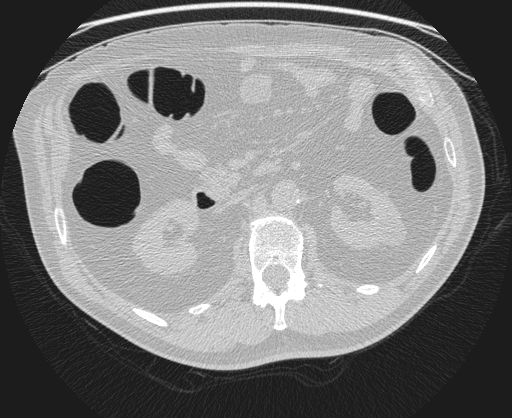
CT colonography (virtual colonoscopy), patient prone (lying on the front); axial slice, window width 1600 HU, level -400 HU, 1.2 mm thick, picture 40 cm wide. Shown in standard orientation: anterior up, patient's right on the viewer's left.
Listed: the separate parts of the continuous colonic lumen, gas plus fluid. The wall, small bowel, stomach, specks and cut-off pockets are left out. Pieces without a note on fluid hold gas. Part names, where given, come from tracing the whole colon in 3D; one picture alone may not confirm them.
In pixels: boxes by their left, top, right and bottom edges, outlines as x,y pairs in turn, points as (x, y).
Level: about 10 cm above the iliac crests. Colon lumen: 6 pieces.
1. Transverse colon near the hepatic flexure, on the patient's right: (l=69, t=83, r=119, b=142); 3.7 cm wide.
2. Ascending colon, on the patient's right: (l=73, t=161, r=139, b=226); 4.6 cm wide.
3. Transverse colon, on the patient's right: (l=128, t=71, r=147, b=101); 1.5 cm wide.
4. Transverse colon, on the patient's right: (l=153, t=67, r=204, b=119); 2.9 cm wide.
5. Descending colon, on the patient's left: (l=372, t=93, r=414, b=134); 3.0 cm wide.
6. Descending colon, on the patient's left: (l=406, t=137, r=435, b=190); 1.8 cm wide.
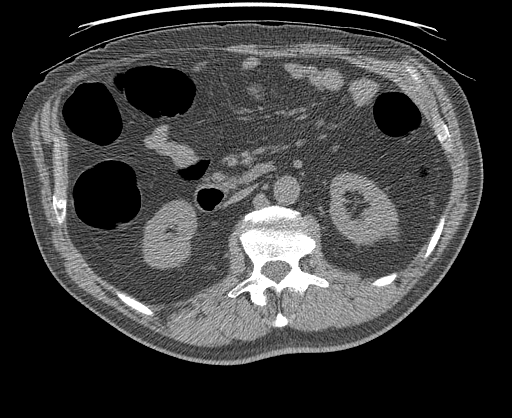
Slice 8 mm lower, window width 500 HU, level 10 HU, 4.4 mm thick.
4 separate pieces of colon lumen.
1. Transverse colon near the hepatic flexure, on the patient's right: (l=64, t=84, r=120, b=143); 3.8 cm wide.
2. Ascending colon, on the patient's right: (l=75, t=162, r=139, b=227); 3.9 cm wide.
3. Transverse colon, on the patient's right: (l=126, t=67, r=193, b=115); 3.3 cm wide.
4. Descending colon, on the patient's left: (l=375, t=94, r=419, b=135); 3.0 cm wide.
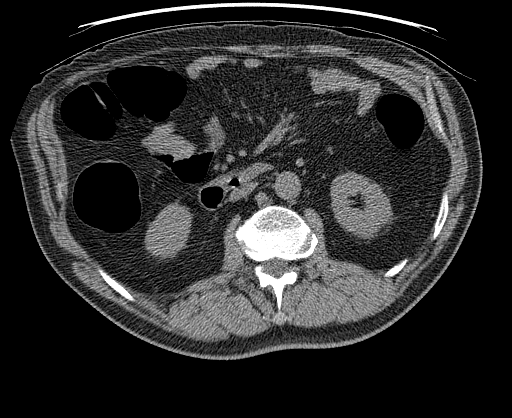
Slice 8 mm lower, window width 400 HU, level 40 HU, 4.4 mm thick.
Colon lumen: 5 pieces.
1. Transverse colon near the hepatic flexure, on the patient's right: outline (82,87,85,87,92,94,98,107,111,122,108,129,94,137,86,136,70,126,63,118,62,106,65,99); 2.8 cm wide.
2. Ascending colon, on the patient's right: (l=74, t=164, r=139, b=231); 4.8 cm wide.
3. Transverse colon, on the patient's right: outline (94,84,99,84,108,90,119,106,118,113,115,113,108,105); 0.7 cm wide.
4. Transverse colon, on the patient's right: (l=108, t=67, r=184, b=119); 3.5 cm wide.
5. Descending colon, on the patient's left: (l=377, t=95, r=422, b=145); 2.8 cm wide.